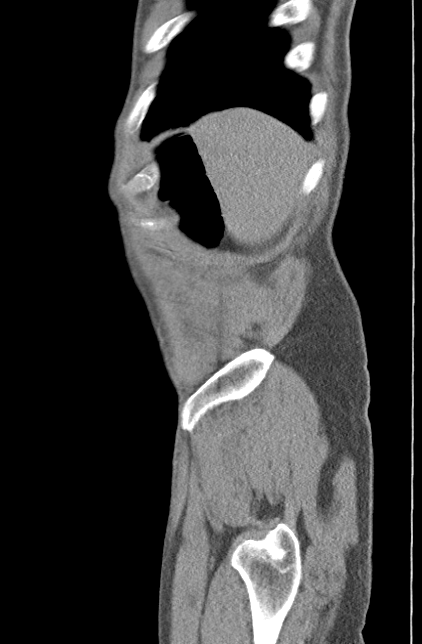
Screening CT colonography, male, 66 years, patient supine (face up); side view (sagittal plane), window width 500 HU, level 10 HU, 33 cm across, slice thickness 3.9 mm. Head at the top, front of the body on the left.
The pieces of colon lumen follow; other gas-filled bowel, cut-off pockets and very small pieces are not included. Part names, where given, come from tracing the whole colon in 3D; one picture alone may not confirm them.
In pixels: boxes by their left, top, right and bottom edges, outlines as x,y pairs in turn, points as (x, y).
The plane lies 14 cm right of the midline. Colon lumen: one piece.
1. Loop of colon: outline (184,136,193,143,203,168,202,175,206,177,217,202,222,229,214,243,204,242,187,230,181,208,172,197,164,198,161,194,163,148,169,141); 3.1 cm wide; no fluid.